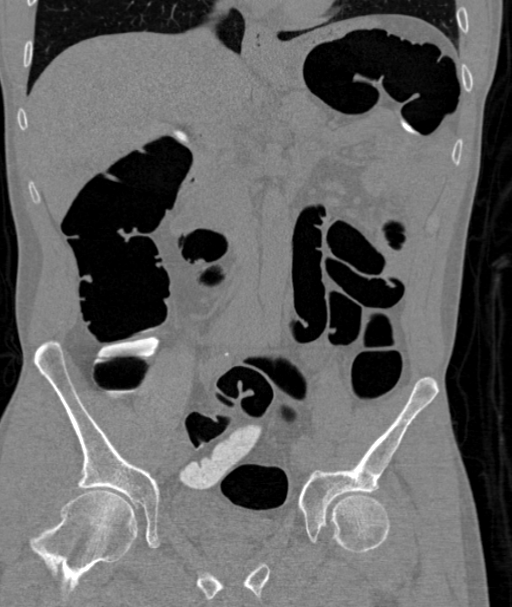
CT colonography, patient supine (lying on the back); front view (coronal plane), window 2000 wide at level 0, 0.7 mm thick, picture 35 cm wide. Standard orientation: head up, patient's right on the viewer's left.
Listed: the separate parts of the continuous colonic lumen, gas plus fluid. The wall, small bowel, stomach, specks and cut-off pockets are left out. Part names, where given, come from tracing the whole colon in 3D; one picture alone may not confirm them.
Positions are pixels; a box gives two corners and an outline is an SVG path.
6 separate pieces of colon lumen.
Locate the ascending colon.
On the patient's right, outline M162 137L191 155L172 206L149 232L133 226L116 233L126 243L143 236L154 244L153 258L160 259L154 265L168 279L165 317L127 337L101 341L82 312L86 298L80 283L93 279L90 273L80 275L68 241L80 236L61 226L88 182L100 174L120 182L108 171L112 165L133 151L147 154L145 146Z, 5.0 cm wide, gas, with bright residue at its wall; stretch from the ascending colon to the cecum, on the patient's right, x1=93 y1=338 x2=158 y2=395, 3.4 cm wide, about 50% fluid, tagged (680 HU), fluid at outline M144 338H156L158 340L157 346L155 348V351L150 354L149 356H145L144 357L148 360L149 363L147 365L145 370L144 369L145 364L143 361L139 359H134L132 357H122L121 358L120 357L119 359L111 360L110 362L108 363L97 364L96 367L94 368V378L96 380V382L98 383L100 386L106 387L107 389H130L131 387H134L139 383V381L143 377V374V377L141 380V382L138 385L137 388L132 392L123 393L122 395H111L110 393L107 392L106 389L101 388L94 379L93 373L94 372L95 360L97 354L102 348L116 344H121L122 342H131L138 339H143Z.
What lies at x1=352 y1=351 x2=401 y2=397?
Sigmoid-descending junction, 2.9 cm wide, no fluid.
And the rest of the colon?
Sigmoid colon, near the midline, x1=221 y1=465 x2=287 y2=509, 2.9 cm wide, gas-filled; some tagged residue lies along the wall.
Descending colon running into the left colic (splenic) flexure, on the patient's left, outline M365 30H382L387 37L391 34L411 45H434L440 52L437 63L444 57L451 59L459 87L457 102L427 134L415 129L402 114L403 106L419 98L420 93L413 92L397 101L385 89L383 73L378 78L353 74V83H365L378 93L370 108L361 112L333 108L307 85L304 64L315 47Z, 3.4 cm wide, gas-filled; some tagged residue lies along the wall.
Sigmoid-descending junction, on the patient's left, x1=365 y1=315 x2=392 y2=346, 1.7 cm wide, gas only.